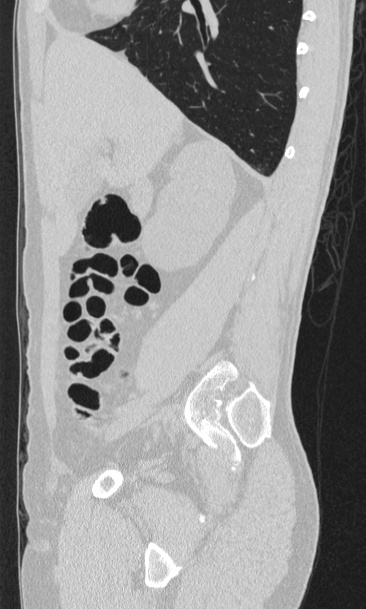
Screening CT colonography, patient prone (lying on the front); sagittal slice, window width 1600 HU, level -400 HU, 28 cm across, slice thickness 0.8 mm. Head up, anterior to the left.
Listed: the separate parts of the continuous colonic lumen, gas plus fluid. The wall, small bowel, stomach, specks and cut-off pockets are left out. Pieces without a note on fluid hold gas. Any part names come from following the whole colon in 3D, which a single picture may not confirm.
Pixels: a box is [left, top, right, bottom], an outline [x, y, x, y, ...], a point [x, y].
The plane lies 4 cm right of the midline. One piece of colon lumen.
Colon at outline [109, 194, 119, 196, 129, 212, 137, 218, 140, 226, 139, 233, 135, 238, 123, 242, 115, 232, 111, 232, 106, 246, 92, 246, 83, 233, 86, 228, 86, 218, 96, 202, 99, 201, 99, 205, 107, 203, 106, 196]: 2.4 cm wide.